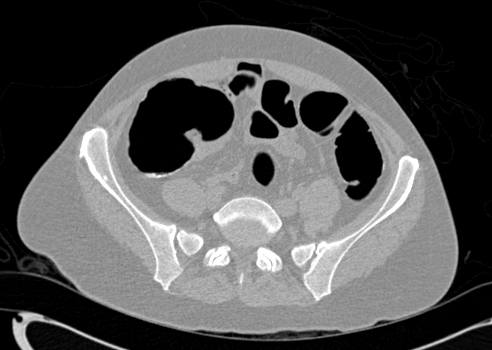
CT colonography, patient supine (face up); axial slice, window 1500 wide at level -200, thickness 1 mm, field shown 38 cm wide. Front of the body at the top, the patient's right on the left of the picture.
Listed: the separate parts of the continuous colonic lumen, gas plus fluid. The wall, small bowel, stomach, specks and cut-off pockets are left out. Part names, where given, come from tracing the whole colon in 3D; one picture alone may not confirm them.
In pixels: boxes by their left, top, right and bottom edges, outlines as x,y pairs in turn, points as (x, y).
Height: about 3 cm below the top of the iliac crests. 4 separate pieces of colon lumen.
| Part | Side | Place | Width | Content |
| --- | --- | --- | --- | --- |
| cecum near the ascending colon | on the patient's right | (l=129, t=79, r=233, b=171) | 4.3 cm | gas-filled; some tagged residue lies along the wall |
| sigmoid colon | near the midline | (l=253, t=153, r=273, b=184) | 1.6 cm | filled with gas |
| sigmoid colon | on the patient's left | (l=300, t=92, r=346, b=131) | 2.7 cm | filled with gas |
| sigmoid-descending junction | on the patient's left | outline (354,112,367,125,366,130,370,132,381,159,380,173,374,184,364,196,357,199,352,198,346,190,349,186,357,186,360,181,344,178,335,152,338,147,336,139,342,134,340,130) | 3.3 cm | gas only |
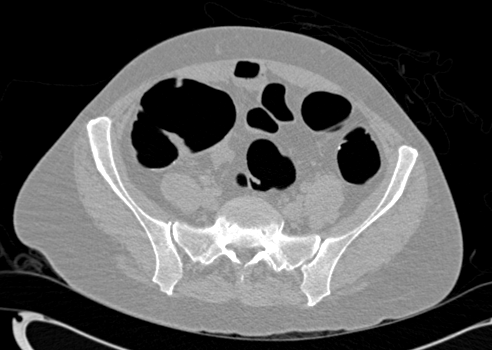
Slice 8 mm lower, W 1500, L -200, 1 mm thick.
The open lumen of the colon shows in 4 places.
| Part | Side | Place | Width | Content |
| --- | --- | --- | --- | --- |
| cecum near the ascending colon | on the patient's right | (l=132, t=79, r=235, b=167) | 4.5 cm | gas only |
| sigmoid colon | near the midline | (l=247, t=139, r=294, b=190) | 2.6 cm | gas only |
| sigmoid colon | on the patient's left | (l=302, t=92, r=350, b=130) | 2.9 cm | filled with gas |
| sigmoid-descending junction | on the patient's left | (l=338, t=128, r=379, b=183) | 3.1 cm | filled with gas |
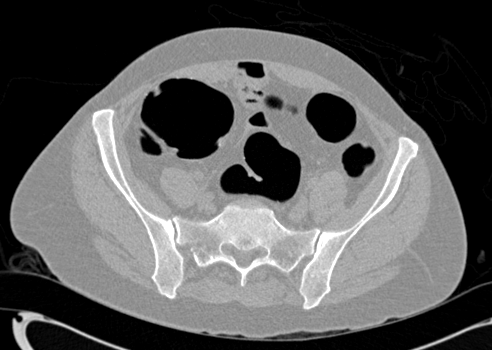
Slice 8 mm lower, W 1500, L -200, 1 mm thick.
5 separate pieces of colon lumen.
| Part | Side | Place | Width | Content |
| --- | --- | --- | --- | --- |
| cecum | on the patient's right | (l=141, t=79, r=233, b=158) | 5.4 cm | filled with gas |
| upper cecum or lowest ascending colon | on the patient's right | outline (142,131,144,131,158,145,160,149,160,152,158,154,147,152,143,149,141,139,146,136) | 1.0 cm | filled with gas |
| sigmoid colon near the rectum | near the midline | outline (260,132,272,136,281,147,298,158,298,182,293,194,286,199,272,199,258,193,230,192,221,185,223,174,234,165,240,165,246,175,257,182,263,180,248,164,244,153,249,137) | 3.1 cm | gas-filled, no fluid |
| sigmoid colon | on the patient's left | (l=307, t=93, r=355, b=141) | 3.3 cm | gas-filled, no fluid |
| sigmoid-descending junction | on the patient's left | (l=343, t=144, r=373, b=176) | 1.8 cm | filled with gas |